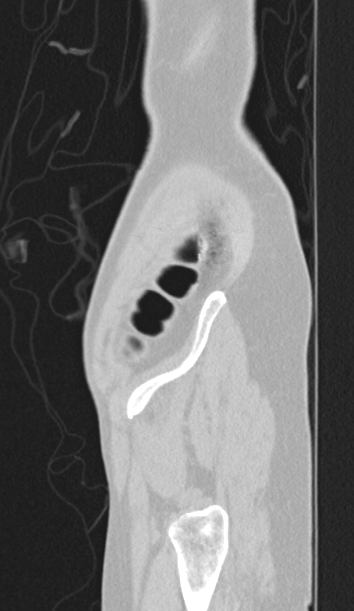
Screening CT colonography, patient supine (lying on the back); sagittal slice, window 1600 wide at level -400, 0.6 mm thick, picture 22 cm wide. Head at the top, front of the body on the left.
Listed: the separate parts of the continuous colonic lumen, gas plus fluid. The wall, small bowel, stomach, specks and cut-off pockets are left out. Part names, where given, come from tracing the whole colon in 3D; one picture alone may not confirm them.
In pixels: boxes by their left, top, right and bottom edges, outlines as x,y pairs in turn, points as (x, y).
The plane lies 12 cm right of the midline. The open lumen of the colon shows in 3 places.
Cecum-ascending junction at (l=133, t=291, r=172, b=334): 1.7 cm wide, no fluid. Ascending colon at (l=158, t=266, r=196, b=297): 1.7 cm wide, filled with gas. Ascending colon near the right colic (hepatic) flexure at (l=182, t=244, r=196, b=261): 0.8 cm wide, filled with gas.